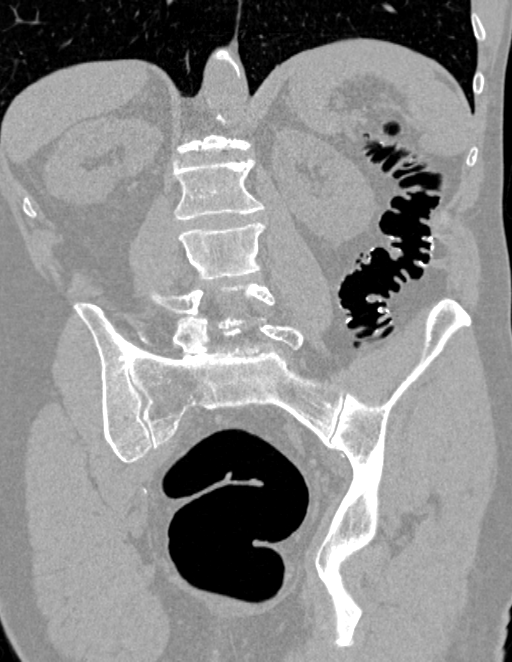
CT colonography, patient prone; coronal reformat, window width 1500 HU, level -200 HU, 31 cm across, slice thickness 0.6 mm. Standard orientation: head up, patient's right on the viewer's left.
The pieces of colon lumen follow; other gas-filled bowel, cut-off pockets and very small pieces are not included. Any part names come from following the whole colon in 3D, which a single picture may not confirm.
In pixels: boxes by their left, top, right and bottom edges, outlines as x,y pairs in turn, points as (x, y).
4 separate pieces of colon lumen.
1. Rectum near the sigmoid colon, near the midline: (l=163, t=429, r=307, b=602); 5.0 cm wide; filled with gas.
2. Descending colon near the sigmoid colon, on the patient's left: outline (418,192,438,196,428,219,418,218,429,229,420,236,429,248,418,248,428,260,412,259,422,269,418,278,400,268,405,281,392,276,397,291,364,297,367,304,385,304,376,309,382,314,377,325,390,319,359,337,368,327,349,328,353,317,341,303,341,286,362,270,361,264,371,263,376,248,392,261,403,257,392,245,403,239,383,232,380,221,386,211,401,212,392,207,395,196,409,201,408,193); 1.9 cm wide; gas-filled; some tagged residue lies along the wall.
3. Descending colon, on the patient's left: outline (376,144,380,145,382,149,384,149,385,147,393,147,393,151,391,152,392,154,395,154,396,152,401,152,402,154,399,154,399,157,396,161,386,171,384,171,383,165,389,157,388,154,379,161,373,161,372,158,375,154,374,153,367,154,373,148,370,145,376,147); 0.6 cm wide; no fluid.
4. Descending colon, on the patient's left: (l=400, t=173, r=438, b=189); 0.9 cm wide; no fluid.